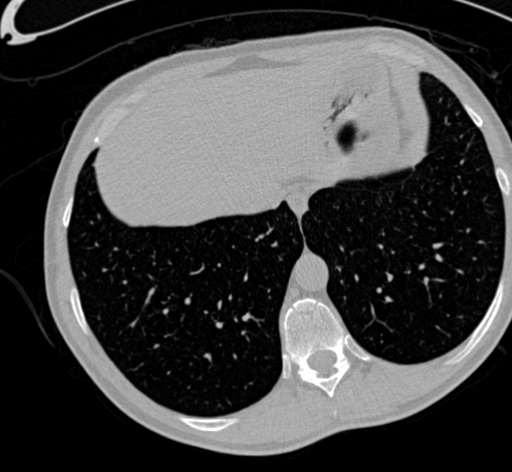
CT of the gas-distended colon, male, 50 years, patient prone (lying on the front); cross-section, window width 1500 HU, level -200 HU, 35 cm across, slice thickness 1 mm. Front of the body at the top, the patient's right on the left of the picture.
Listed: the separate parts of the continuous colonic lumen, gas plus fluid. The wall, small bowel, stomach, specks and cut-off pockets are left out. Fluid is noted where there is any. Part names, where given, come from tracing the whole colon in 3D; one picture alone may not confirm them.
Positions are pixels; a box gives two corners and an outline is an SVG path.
Level: about 18 cm above the top of the iliac crests. Colon lumen: one piece.
1. Transverse colon near the left colic (splenic) flexure, on the patient's left: x1=340 y1=127 x2=353 y2=144; 0.8 cm wide.